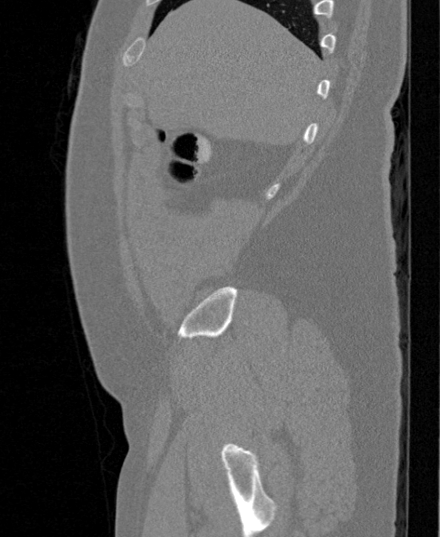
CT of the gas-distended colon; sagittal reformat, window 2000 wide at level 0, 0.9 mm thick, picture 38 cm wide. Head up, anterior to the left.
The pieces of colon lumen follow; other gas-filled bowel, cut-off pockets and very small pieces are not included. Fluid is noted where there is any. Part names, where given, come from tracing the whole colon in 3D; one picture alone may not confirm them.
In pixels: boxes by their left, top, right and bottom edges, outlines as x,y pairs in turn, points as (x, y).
Patient supine: fluid settles along the posterior wall.
The plane lies 11 cm right of the midline. The open lumen of the colon shows in 2 places.
Ascending colon near the hepatic flexure at (l=172, t=163, r=202, b=180): 1.2 cm wide, fluid fills about 25%, not tagged, about 20 HU, up to 9 mm deep, fluid at (l=193, t=166, r=202, b=180). Hepatic flexure running into the ascending colon at (l=174, t=134, r=210, b=160): 2.2 cm wide, about 45% fluid, tagged (270 HU), up to 15 mm deep, fluid at (l=193, t=134, r=210, b=160).